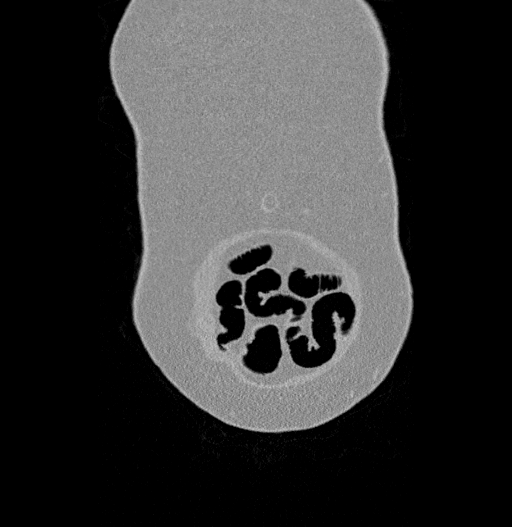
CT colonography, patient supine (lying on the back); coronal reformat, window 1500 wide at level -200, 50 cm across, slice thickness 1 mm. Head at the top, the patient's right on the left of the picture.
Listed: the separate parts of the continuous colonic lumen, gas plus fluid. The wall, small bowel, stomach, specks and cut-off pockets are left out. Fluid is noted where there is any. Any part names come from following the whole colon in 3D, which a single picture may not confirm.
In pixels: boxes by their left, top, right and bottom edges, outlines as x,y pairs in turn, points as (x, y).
The open lumen of the colon shows in one place.
1. Loop of colon, near the midline: (l=244, t=325, r=281, b=372); 3.0 cm wide.